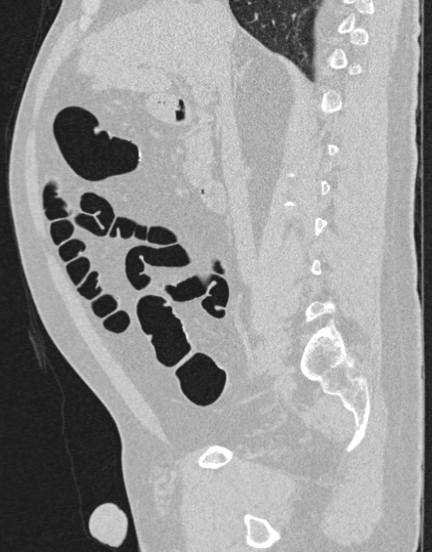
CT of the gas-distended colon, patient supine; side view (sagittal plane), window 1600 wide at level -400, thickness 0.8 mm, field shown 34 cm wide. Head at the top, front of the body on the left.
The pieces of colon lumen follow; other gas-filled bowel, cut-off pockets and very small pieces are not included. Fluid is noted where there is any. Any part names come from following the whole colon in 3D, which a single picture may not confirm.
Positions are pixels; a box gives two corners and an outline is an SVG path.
The plane lies 2 cm right of the midline. 3 separate pieces of colon lumen.
1. Transverse colon: outline M72 107L82 109L95 118L97 124L92 128L95 135L104 131L109 139L115 137L135 145L138 157L135 167L94 180L78 174L65 159L54 133L57 115Z; 3.5 cm wide.
2. Sigmoid colon: outline M146 296L160 297L164 300L161 304L171 308L170 311L179 321L189 345L188 351L171 366L159 361L152 342L153 335L146 333L142 328L137 306Z; 2.5 cm wide.
3. Sigmoid colon: x1=176 y1=353 x2=225 y2=405; 3.2 cm wide.